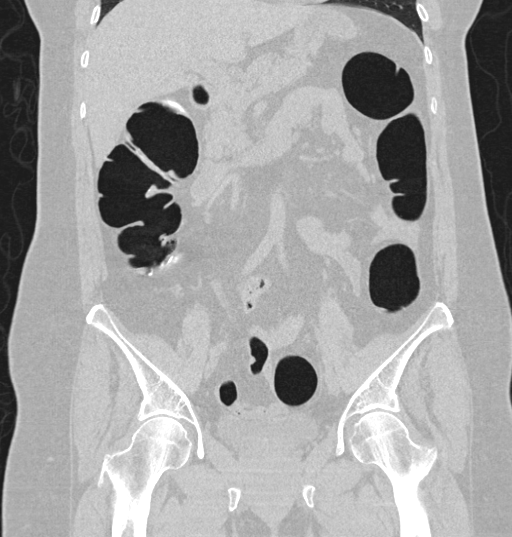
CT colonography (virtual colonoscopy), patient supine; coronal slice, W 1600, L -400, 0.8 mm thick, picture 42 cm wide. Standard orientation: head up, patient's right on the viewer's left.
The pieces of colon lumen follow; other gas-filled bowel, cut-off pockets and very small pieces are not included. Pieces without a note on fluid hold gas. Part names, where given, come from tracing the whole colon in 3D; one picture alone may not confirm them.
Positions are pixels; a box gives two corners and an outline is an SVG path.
Colon lumen: 6 pieces.
1. Ascending colon, on the patient's right: outline M118 145L125 146L148 169L169 182L166 187L151 183L144 197L168 194L171 199L162 209L172 204L179 208L175 230L157 238L161 248L173 243L155 265H133L130 259L136 255L119 246L122 232L143 226L142 219L113 226L101 215L99 201L104 195L98 189L99 173L105 162L114 160L108 156Z; 3.9 cm wide; gas, with bright residue at its wall.
2. Right colic (hepatic) flexure, on the patient's right: x1=127 y1=102 x2=197 y2=176; 4.4 cm wide.
3. Upper rectum or lowest sigmoid colon: x1=275 y1=357 x2=316 y2=404; 3.4 cm wide.
4. Descending colon, on the patient's left: x1=342 y1=53 x2=412 y2=118; 4.4 cm wide.
5. Descending colon near the sigmoid colon, on the patient's left: x1=370 y1=245 x2=418 y2=310; 3.9 cm wide.
6. Descending colon, on the patient's left: x1=377 y1=114 x2=425 y2=219; 4.0 cm wide.